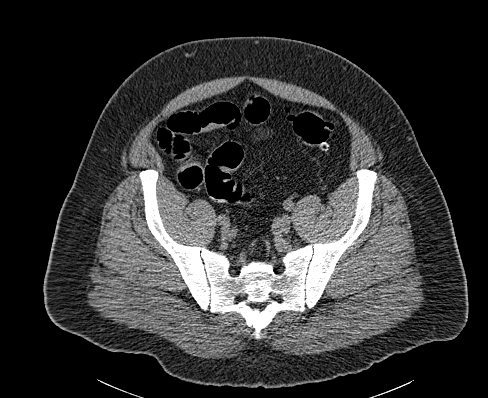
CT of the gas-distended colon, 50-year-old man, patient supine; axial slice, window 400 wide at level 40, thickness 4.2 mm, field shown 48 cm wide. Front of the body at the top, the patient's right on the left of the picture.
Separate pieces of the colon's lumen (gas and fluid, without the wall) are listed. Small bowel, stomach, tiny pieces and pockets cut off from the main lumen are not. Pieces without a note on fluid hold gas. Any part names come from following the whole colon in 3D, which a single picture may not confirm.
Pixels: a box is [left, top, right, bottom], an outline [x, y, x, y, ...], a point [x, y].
Height: about 8 cm below the top of the iliac crests. The open lumen of the colon shows in 2 places.
1. Sigmoid colon, on the patient's right: outline [225, 143, 234, 143, 236, 145, 242, 154, 240, 160, 232, 167, 215, 160, 213, 166, 218, 171, 229, 176, 224, 176, 219, 179, 223, 184, 233, 182, 230, 189, 231, 196, 238, 189, 240, 190, 238, 197, 234, 199, 230, 199, 232, 197, 230, 195, 227, 197, 216, 197, 210, 194, 206, 180, 206, 168, 211, 165, 209, 160, 213, 160, 213, 154]; 2.2 cm wide.
2. Sigmoid colon, on the patient's left: [294, 115, 327, 141]; 2.2 cm wide.
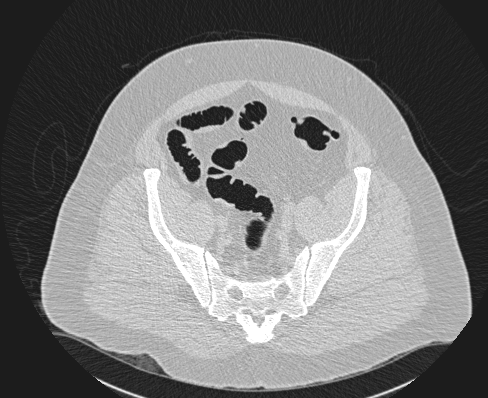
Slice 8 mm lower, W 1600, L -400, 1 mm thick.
The open lumen of the colon shows in 5 places.
1. Sigmoid colon near the rectum, near the midline: outline [226, 176, 230, 176, 228, 182, 231, 185, 236, 179, 242, 181, 243, 186, 247, 184, 255, 189, 255, 198, 259, 196, 267, 198, 272, 208, 269, 217, 262, 215, 261, 211, 240, 209, 236, 207, 234, 202, 229, 202, 220, 196, 213, 197, 209, 192, 207, 179, 212, 178, 215, 180]; 2.1 cm wide.
2. Sigmoid colon, on the patient's right: [208, 167, 222, 173]; 0.6 cm wide.
3. Sigmoid colon, near the midline: [212, 141, 246, 168]; 1.8 cm wide.
4. Upper rectum or lowest sigmoid colon, near the midline: outline [254, 221, 262, 222, 261, 225, 263, 229, 258, 237, 259, 241, 257, 246, 253, 245, 253, 247, 251, 248, 252, 247, 248, 245, 246, 241, 249, 235, 248, 227, 251, 226, 252, 222]; 1.2 cm wide.
5. Sigmoid colon, on the patient's left: outline [309, 117, 318, 120, 328, 129, 324, 129, 321, 132, 322, 135, 328, 137, 328, 140, 324, 143, 325, 146, 322, 149, 312, 148, 304, 138, 295, 134, 296, 125, 301, 125, 305, 119]; 2.1 cm wide.
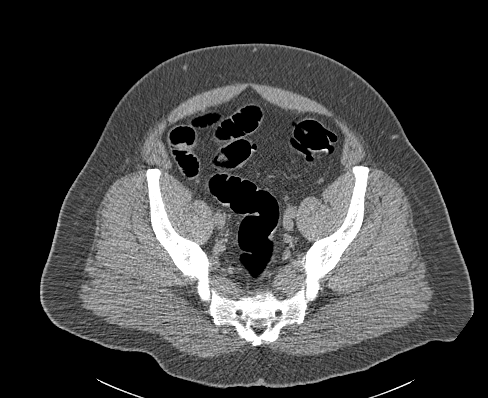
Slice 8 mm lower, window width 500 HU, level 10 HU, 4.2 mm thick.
3 separate pieces of colon lumen.
1. Sigmoid colon near the rectum, near the midline: outline [221, 175, 225, 176, 225, 182, 231, 177, 238, 178, 240, 183, 248, 181, 255, 187, 256, 193, 265, 192, 275, 200, 276, 222, 266, 235, 270, 251, 262, 268, 255, 274, 242, 261, 244, 255, 252, 256, 253, 251, 240, 246, 239, 232, 246, 217, 258, 218, 261, 214, 258, 210, 237, 212, 229, 201, 221, 200, 212, 192, 211, 180]; 2.7 cm wide.
2. Sigmoid colon, near the midline: [225, 140, 249, 164]; 1.9 cm wide.
3. Sigmoid colon, on the patient's left: outline [307, 121, 316, 122, 327, 133, 328, 132, 333, 134, 335, 140, 332, 140, 325, 131, 323, 133, 330, 149, 328, 147, 313, 148, 309, 145, 303, 146, 301, 140, 294, 134, 294, 132, 297, 130, 304, 136, 307, 136, 309, 134, 309, 130, 304, 126, 304, 123]; 1.7 cm wide.